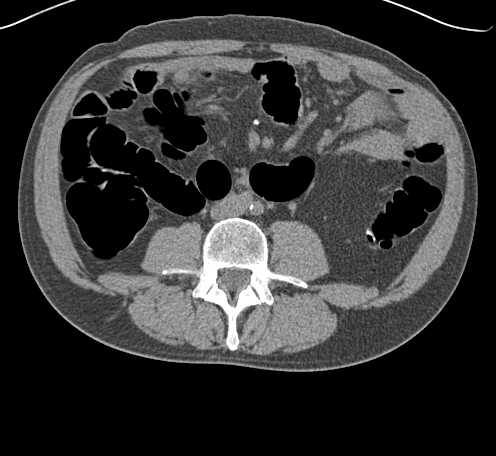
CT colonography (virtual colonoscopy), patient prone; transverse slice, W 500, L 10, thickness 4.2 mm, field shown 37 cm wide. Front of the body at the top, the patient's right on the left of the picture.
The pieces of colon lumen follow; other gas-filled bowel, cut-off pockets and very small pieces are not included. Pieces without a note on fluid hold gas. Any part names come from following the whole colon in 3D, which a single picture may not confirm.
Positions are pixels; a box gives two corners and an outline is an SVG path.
Height: about 2 cm above the top of the iliac crests. 6 separate pieces of colon lumen.
| Part | Side | Place | Width |
| --- | --- | --- | --- |
| ascending colon | on the patient's right | x1=67 y1=176 x2=147 y2=248 | 4.1 cm |
| ascending colon | on the patient's right | x1=88 y1=172 x2=106 y2=181 | 0.7 cm |
| transverse colon | on the patient's right | outline M162 90L166 91L170 95L175 109V111L169 117L155 102L156 93Z | 1.2 cm |
| transverse colon | on the patient's right | x1=164 y1=145 x2=179 y2=155 | 0.6 cm |
| transverse colon | on the patient's right | x1=167 y1=119 x2=205 y2=150 | 2.0 cm |
| descending colon | on the patient's left | outline M410 178L419 179L439 192L440 196L436 206L428 209L422 205L421 212L425 215L423 220L413 225L408 231L397 233L390 227V236H378L374 226L381 217L386 216L387 205L395 203V194L402 192L406 197L411 194L404 186Z | 2.2 cm |
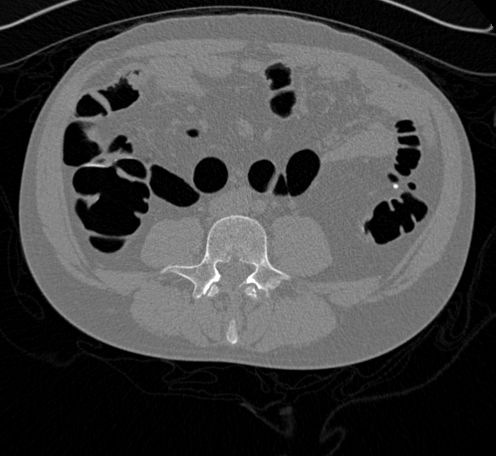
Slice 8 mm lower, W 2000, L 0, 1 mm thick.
Colon lumen: 7 pieces.
| Part | Side | Place | Width | Content |
| --- | --- | --- | --- | --- |
| ascending colon | on the patient's right | x1=73 y1=167 x2=148 y2=235 | 3.1 cm | gas-filled; some tagged residue lies along the wall |
| ascending colon | on the patient's right | x1=90 y1=237 x2=122 y2=251 | 1.0 cm | gas |
| ascending colon | on the patient's right | outline M123 159L138 161L143 166L145 170V175L143 177L133 175L128 173L116 164L119 160Z | 1.1 cm | gas |
| descending colon near the sigmoid colon | on the patient's left | outline M403 194H409L423 203L426 207L425 213L419 220L411 213L409 215L413 227L409 231H405L400 224L397 236L386 242H377L371 231L368 228L366 230V223L372 219L375 208L382 202H386L389 210L393 212L395 208L392 200L402 204L404 202L401 196Z | 2.2 cm | gas |
| sigmoid colon | on the patient's left | x1=395 y1=149 x2=419 y2=175 | 1.4 cm | gas |
| sigmoid colon | on the patient's left | x1=396 y1=120 x2=414 y2=131 | 0.9 cm | gas |
| sigmoid colon | on the patient's left | x1=398 y1=136 x2=418 y2=145 | 0.7 cm | gas |
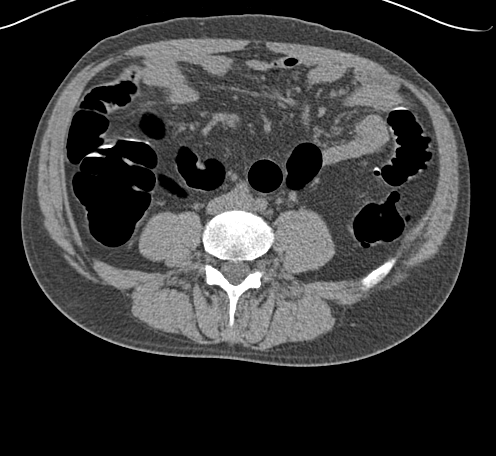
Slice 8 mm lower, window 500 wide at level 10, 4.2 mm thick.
Colon lumen: 4 pieces.
| Part | Side | Place | Width | Content |
| --- | --- | --- | --- | --- |
| ascending colon | on the patient's right | outline M120 142L141 143L152 151V166L122 154L118 157L130 168L151 172L154 180L149 189L129 183L133 192L148 195L149 201L136 220L125 223L132 225L128 238L109 245L92 233L90 209L76 194L74 178L78 174L98 178L101 173L98 170L82 169V163L91 157L106 159L109 154L104 150Z | 3.5 cm | gas-filled; some tagged residue lies along the wall |
| ascending colon | on the patient's right | x1=146 y1=119 x2=157 y2=134 | 0.7 cm | gas |
| descending colon near the sigmoid colon | on the patient's left | outline M393 192L397 193L398 196L392 203L393 209L402 221L399 232L391 239H386L382 233L374 240L358 238L355 233V222L361 211L369 205L377 206V216L382 219L384 217L383 206L387 204L388 198Z | 2.0 cm | gas |
| sigmoid colon | on the patient's left | outline M395 111L410 113L413 117L412 120L420 129L419 135L426 140L423 150L428 154L422 161L423 164L413 173L406 175L398 184L387 181L382 171L385 167H394L393 160L398 158L397 150L402 147V144L397 141L399 135L395 133L394 125L389 122L391 113Z | 1.9 cm | gas |